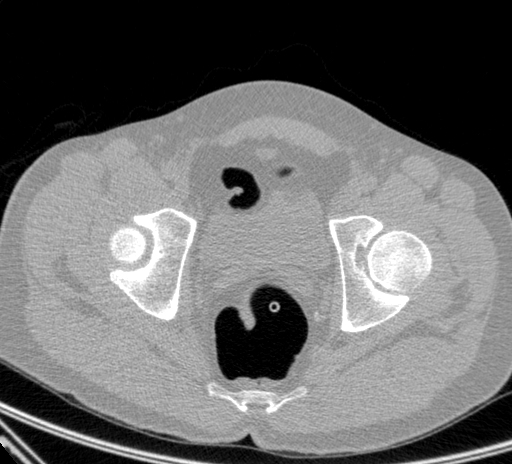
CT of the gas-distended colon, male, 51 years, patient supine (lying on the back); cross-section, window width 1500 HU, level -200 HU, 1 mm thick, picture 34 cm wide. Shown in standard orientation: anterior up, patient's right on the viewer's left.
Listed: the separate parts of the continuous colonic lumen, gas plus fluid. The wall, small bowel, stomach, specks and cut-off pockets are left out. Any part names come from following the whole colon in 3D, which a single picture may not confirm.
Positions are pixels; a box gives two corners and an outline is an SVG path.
Level: about 14 cm below the top of the iliac crests. One piece of colon lumen.
1. Rectum, near the midline: x1=215 y1=287 x2=306 y2=378; 3.4 cm wide; no fluid.